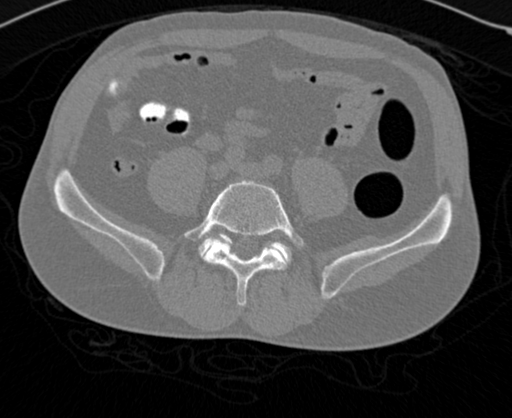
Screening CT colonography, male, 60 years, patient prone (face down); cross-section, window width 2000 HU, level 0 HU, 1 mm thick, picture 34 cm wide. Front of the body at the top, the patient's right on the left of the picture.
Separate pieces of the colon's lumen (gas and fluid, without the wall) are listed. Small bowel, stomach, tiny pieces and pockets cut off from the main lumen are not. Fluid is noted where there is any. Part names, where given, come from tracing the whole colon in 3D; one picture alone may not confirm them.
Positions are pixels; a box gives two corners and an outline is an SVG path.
The slice lies about 2 cm below the top of the iliac crests. The open lumen of the colon shows in 2 places.
Sigmoid-descending junction, on the patient's left, at x1=355 y1=173 x2=402 y2=217: 2.8 cm wide. Sigmoid colon near the descending colon, on the patient's left, at x1=379 y1=100 x2=413 y2=159: 2.3 cm wide.
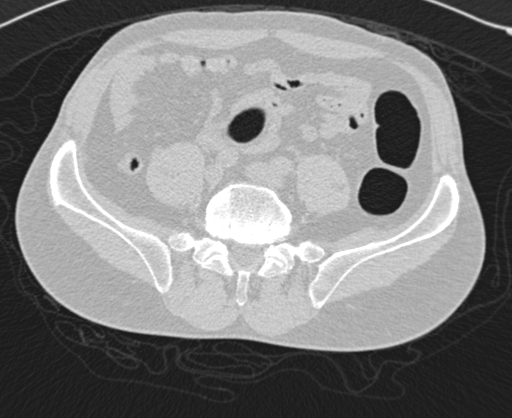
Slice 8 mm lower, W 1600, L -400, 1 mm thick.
Colon lumen: 3 pieces.
Sigmoid colon, near the midline, at x1=229 y1=109 x2=263 y2=141: 1.7 cm wide. Sigmoid-descending junction, on the patient's left, at x1=359 y1=168 x2=406 y2=213: 2.9 cm wide. Sigmoid colon near the descending colon, on the patient's left, at x1=375 y1=91 x2=419 y2=167: 2.7 cm wide.
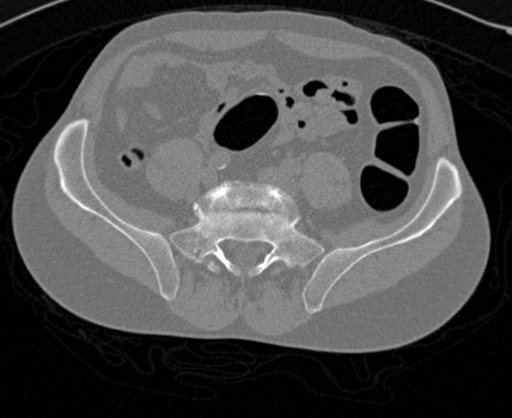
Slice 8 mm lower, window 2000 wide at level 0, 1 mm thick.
4 separate pieces of colon lumen.
Sigmoid colon, near the midline, at x1=214 y1=96 x2=277 y2=149: 2.7 cm wide. Sigmoid-descending junction, on the patient's left, at x1=361 y1=166 x2=407 y2=209: 2.4 cm wide. Sigmoid colon, on the patient's left, at x1=371 y1=87 x2=417 y2=122: 2.2 cm wide. Sigmoid-descending junction, on the patient's left, at x1=375 y1=124 x2=418 y2=174: 2.5 cm wide.